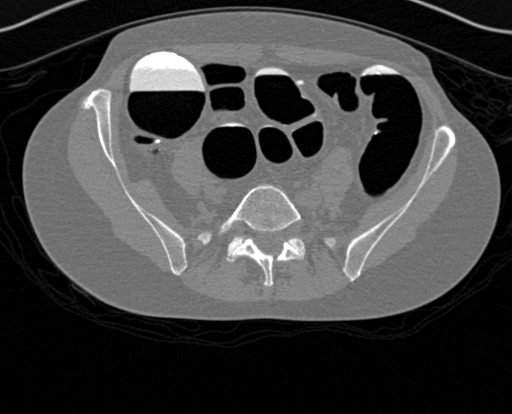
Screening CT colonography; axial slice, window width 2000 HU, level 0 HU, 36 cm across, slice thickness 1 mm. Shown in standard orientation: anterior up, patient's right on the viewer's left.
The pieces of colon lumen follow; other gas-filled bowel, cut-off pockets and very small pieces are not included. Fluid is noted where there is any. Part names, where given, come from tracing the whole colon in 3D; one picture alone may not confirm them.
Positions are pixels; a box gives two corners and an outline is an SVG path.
Patient prone: fluid settles along the front wall.
Level: about 3 cm below the top of the iliac crests. The open lumen of the colon shows in 6 places.
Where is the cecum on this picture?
On the patient's right, x1=128 y1=53 x2=204 y2=137, 5.3 cm wide, fluid fills about 45%, tagged (800 HU), up to 29 mm deep, fluid at x1=130 y1=53 x2=204 y2=93.
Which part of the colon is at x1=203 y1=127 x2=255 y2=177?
Sigmoid colon, 3.6 cm wide, gas, with bright residue at its wall.
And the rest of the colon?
Sigmoid colon, near the midline, x1=255 y1=69 x2=313 y2=123, 2.9 cm wide, fluid fills about 10%, tagged bright, near 750 HU, up to 6 mm deep, fluid at x1=257 y1=69 x2=287 y2=76.
Sigmoid colon, near the midline, x1=259 y1=128 x2=291 y2=162, 2.0 cm wide.
Sigmoid colon, on the patient's left, x1=292 y1=122 x2=322 y2=156, 1.8 cm wide.
Sigmoid colon near the descending colon, on the patient's left, x1=359 y1=65 x2=421 y2=194, 3.1 cm wide, 5% of it is fluid, tagged bright, near 810 HU, up to 8 mm deep, fluid at x1=362 y1=65 x2=399 y2=76.